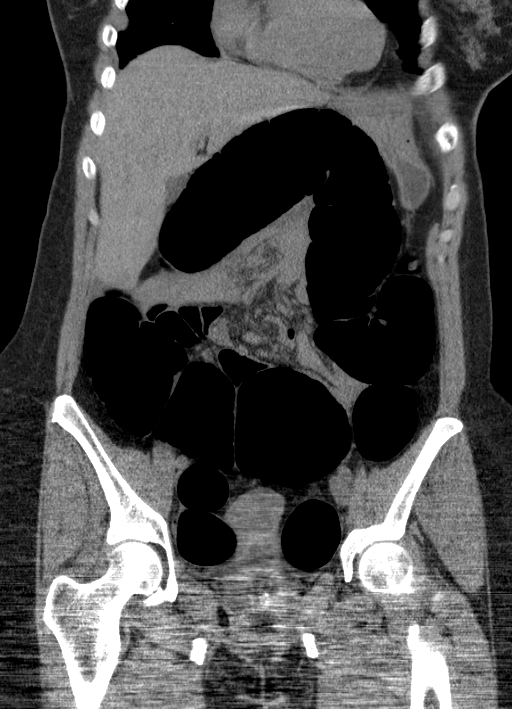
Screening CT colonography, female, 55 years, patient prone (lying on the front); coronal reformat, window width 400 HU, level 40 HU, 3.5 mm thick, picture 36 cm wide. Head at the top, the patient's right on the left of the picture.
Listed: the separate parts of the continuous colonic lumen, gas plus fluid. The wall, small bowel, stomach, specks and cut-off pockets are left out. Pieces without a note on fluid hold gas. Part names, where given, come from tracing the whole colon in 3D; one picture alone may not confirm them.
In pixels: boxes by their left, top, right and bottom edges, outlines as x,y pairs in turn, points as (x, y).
Colon lumen: 9 pieces.
Colonic loop, on the patient's right, at outline (103,298,130,305,137,314,137,330,143,323,157,325,184,354,183,363,170,373,168,392,143,434,126,428,112,416,107,399,95,387,96,374,88,372,85,346,89,313,94,303): 5.3 cm wide. Colonic loop, on the patient's right, at (l=158, t=365, r=232, b=466): 4.5 cm wide. Colonic loop, across the midline, at outline (307,110,313,110,317,116,328,110,346,119,372,143,383,167,389,205,398,224,399,239,391,262,365,296,371,298,370,304,363,312,344,317,318,317,308,288,309,250,313,244,324,244,312,237,311,216,317,207,334,206,332,202,317,203,315,198,331,177,330,167,325,168,315,189,307,192,301,181,302,195,298,199,202,268,179,268,163,254,161,247,169,215,201,168,215,163,216,155,222,156,234,140,255,127,271,126,280,117): 5.9 cm wide. Colonic loop, on the patient's right, at (l=178, t=512, r=233, b=562): 3.3 cm wide. Colonic loop, on the patient's right, at (l=179, t=465, r=226, b=509): 2.8 cm wide. Colonic loop, near the midline, at (l=236, t=369, r=349, b=484): 7.3 cm wide. Colonic loop, on the patient's left, at (l=283, t=502, r=339, b=568): 3.7 cm wide. Colonic loop, on the patient's left, at outline (396,278,420,280,428,289,432,351,425,369,416,378,406,383,374,383,345,369,317,343,315,336,325,325,363,318,367,319,366,328,372,321,376,328,390,328,394,322,381,317,380,298,384,286): 3.9 cm wide. Colonic loop, on the patient's left, at (l=354, t=387, r=416, b=459): 4.0 cm wide.